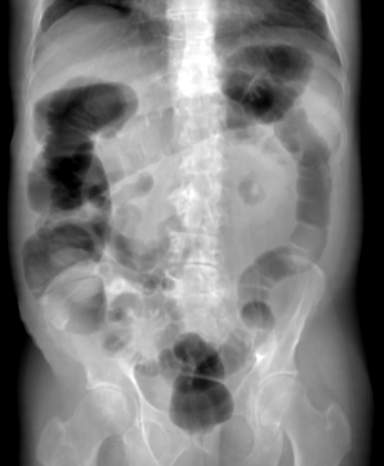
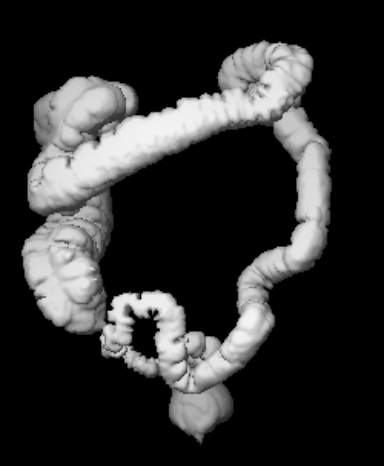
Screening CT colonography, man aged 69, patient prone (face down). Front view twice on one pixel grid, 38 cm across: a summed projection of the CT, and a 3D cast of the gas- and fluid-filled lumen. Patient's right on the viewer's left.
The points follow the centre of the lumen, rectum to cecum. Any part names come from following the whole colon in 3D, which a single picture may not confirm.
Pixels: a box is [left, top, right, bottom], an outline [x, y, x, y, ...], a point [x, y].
Rectum: [196, 434] -> [194, 406] -> [201, 377] -> [202, 366].
Upper rectum or lowest sigmoid colon: [202, 366] -> [189, 349] -> [205, 353].
Sigmoid colon: [205, 353] -> [193, 345] -> [161, 364] -> [129, 355] -> [108, 346] -> [124, 321] -> [147, 304] -> [172, 322] -> [170, 361] -> [190, 380] -> [220, 366] -> [245, 340] -> [260, 315] -> [246, 303].
Junction of the sigmoid and descending colon: [246, 303] -> [259, 270] -> [291, 266] -> [306, 255].
Descending colon: [306, 255] -> [318, 218] -> [313, 180] -> [315, 151] -> [290, 121] -> [264, 97] -> [236, 84] -> [259, 62].
Splenic flexure: [259, 62] -> [287, 59] -> [284, 82] -> [275, 100].
Transverse colon: [275, 100] -> [239, 112] -> [200, 119] -> [162, 129] -> [128, 149] -> [96, 170] -> [63, 191] -> [48, 191] -> [60, 161] -> [70, 127] -> [94, 101] -> [113, 105] -> [99, 106].
Hepatic flexure: [99, 106] -> [68, 113] -> [62, 138].
Ascending colon: [62, 138] -> [77, 172] -> [88, 204] -> [82, 236] -> [61, 254] -> [52, 280].
Cecum-ascending junction: [52, 280] -> [74, 310].
Cecum: [74, 310] -> [82, 292].
Centerline length 201 cm. Lumen volume: 2,210 mL gas, 200 mL fluid. The largest share of the fluid, 80 mL, is in the transverse colon. Widest in the rectum, 4.4 cm. The splenic flexure is 19 cm and the hepatic flexure 14 cm above the iliac crests.